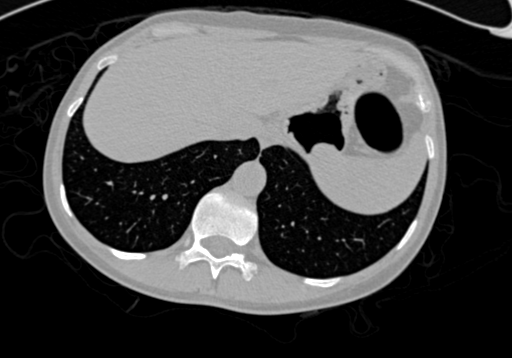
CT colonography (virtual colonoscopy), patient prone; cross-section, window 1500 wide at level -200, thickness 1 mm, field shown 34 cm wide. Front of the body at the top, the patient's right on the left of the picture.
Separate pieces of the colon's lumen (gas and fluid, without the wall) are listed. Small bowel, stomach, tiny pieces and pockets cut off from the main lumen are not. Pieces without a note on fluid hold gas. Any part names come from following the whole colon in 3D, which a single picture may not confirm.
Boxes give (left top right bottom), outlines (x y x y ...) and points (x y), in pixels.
Level: about 16 cm above the top of the iliac crests. The open lumen of the colon shows in one place.
| Part | Side | Place | Width |
| --- | --- | --- | --- |
| left colic (splenic) flexure | on the patient's left | (355 93 401 151) | 2.7 cm |